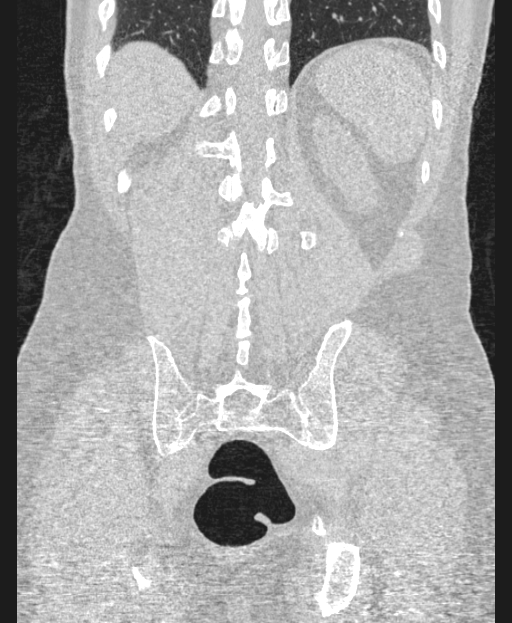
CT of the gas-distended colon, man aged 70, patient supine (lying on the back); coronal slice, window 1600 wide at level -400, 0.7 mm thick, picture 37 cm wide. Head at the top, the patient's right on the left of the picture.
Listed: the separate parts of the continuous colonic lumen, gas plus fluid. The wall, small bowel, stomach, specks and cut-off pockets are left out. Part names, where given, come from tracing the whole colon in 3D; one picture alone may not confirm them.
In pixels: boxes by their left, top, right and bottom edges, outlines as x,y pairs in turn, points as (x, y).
The open lumen of the colon shows in one place.
1. Rectum near the sigmoid colon, near the midline: outline (233,441,250,442,265,454,294,507,292,517,282,523,274,523,257,511,253,519,266,527,264,534,238,545,214,542,201,532,194,518,198,500,216,483,255,484,256,480,250,477,211,476,209,464,215,453,223,444); 4.1 cm wide; gas-filled, no fluid.